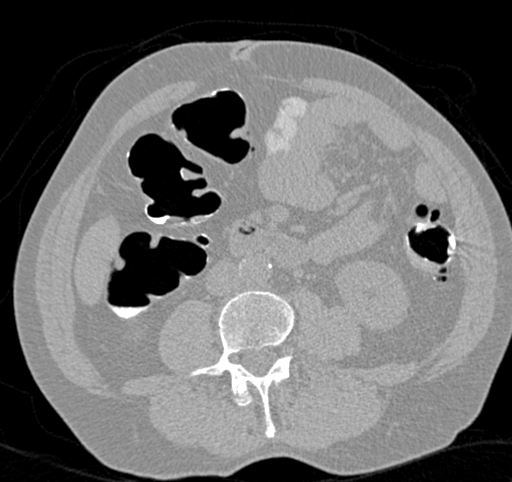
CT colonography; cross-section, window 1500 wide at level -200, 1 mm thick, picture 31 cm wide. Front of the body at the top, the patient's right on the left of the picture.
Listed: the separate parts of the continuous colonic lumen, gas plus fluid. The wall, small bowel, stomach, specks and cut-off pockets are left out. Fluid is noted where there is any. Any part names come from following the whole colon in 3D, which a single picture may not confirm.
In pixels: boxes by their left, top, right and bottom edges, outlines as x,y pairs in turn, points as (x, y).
Patient supine (face up): fluid settles along the posterior wall.
Height: about 2 cm above the top of the iliac crests. 4 separate pieces of colon lumen.
Ascending colon near the hepatic flexure, on the patient's right, at outline (140,232,149,235,150,249,155,249,163,237,192,243,204,251,205,263,195,274,178,270,174,288,162,294,145,293,146,308,130,317,122,317,110,306,109,283,112,274,126,265,120,254,123,241): 2.7 cm wide, fluid fills about 5%, tagged (680 HU), up to 9 mm deep, fluid at (l=110, t=303, r=146, b=317). Hepatic flexure, on the patient's right, at outline (149,134,174,145,185,160,201,168,201,172,197,172,181,166,178,172,183,181,204,180,205,186,193,188,190,194,200,198,214,193,220,201,213,211,189,217,148,213,148,207,155,200,144,192,144,178,133,174,129,157,136,142): 2.6 cm wide, gas-filled; some tagged residue lies along the wall. Transverse colon, near the midline, at outline (225,91,235,93,244,106,243,123,228,134,230,139,239,138,248,144,246,153,236,162,229,162,194,144,188,139,186,130,178,128,173,122,174,112,183,105,214,98,218,92): 2.9 cm wide, gas-filled; some tagged residue lies along the wall. Descending colon, on the patient's left, at (l=409, t=227, r=448, b=262): 1.7 cm wide, gas, with bright residue at its wall.